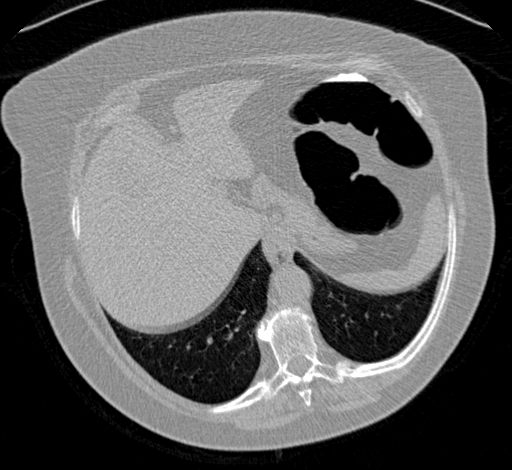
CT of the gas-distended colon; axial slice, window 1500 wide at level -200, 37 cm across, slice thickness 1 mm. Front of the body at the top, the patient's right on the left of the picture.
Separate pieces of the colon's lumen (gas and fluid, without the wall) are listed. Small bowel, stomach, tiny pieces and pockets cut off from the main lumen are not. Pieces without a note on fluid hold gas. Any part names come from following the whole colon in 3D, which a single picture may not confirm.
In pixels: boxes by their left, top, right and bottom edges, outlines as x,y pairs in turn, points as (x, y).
The fluid lies against the anterior wall of the bowel, so the patient is prone (face down).
The slice lies about 20 cm above the top of the iliac crests. Colon lumen: 2 pieces.
Colon, on the patient's left, at outline (341,74,361,75,389,95,391,103,398,101,430,144,428,160,403,165,389,158,380,147,377,126,367,134,350,121,341,123,318,116,317,122,305,123,294,116,294,107,305,94): 3.4 cm wide, 5% of it is fluid, tagged (800 HU), up to 6 mm deep, fluid at (l=324, t=74, r=367, b=82). Colon, on the patient's left, at outline (311,131,324,134,354,154,358,166,348,177,351,182,359,175,370,176,392,194,399,209,393,222,388,225,388,219,381,229,368,233,345,230,329,219,315,202,316,196,302,175,296,154,295,141): 3.7 cm wide.